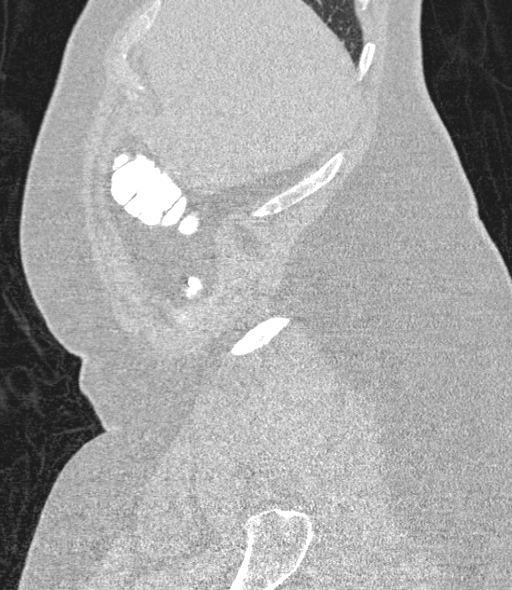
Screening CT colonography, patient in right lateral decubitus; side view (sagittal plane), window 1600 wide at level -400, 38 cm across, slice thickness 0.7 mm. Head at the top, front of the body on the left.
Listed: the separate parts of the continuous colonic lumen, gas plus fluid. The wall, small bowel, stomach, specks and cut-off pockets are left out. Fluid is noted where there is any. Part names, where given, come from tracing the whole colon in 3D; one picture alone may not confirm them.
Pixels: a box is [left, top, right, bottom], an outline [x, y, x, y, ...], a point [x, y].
The plane lies 13 cm right of the midline. 5 separate pieces of colon lumen.
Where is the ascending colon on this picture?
Outline [139, 156, 151, 162, 159, 174, 165, 175, 180, 192, 169, 207, 162, 209, 159, 220, 155, 223, 147, 223, 139, 218, 141, 210, 135, 216, 126, 209, 125, 206, 138, 194, 137, 190, 123, 204, 112, 193, 112, 179, 116, 171], 2.6 cm wide, fluid-filled, almost no gas, tagged bright, near 1120 HU; [115, 155, 126, 166], 0.6 cm wide, filled with fluid, tagged bright, near 1220 HU; outline [183, 197, 185, 203, 183, 210, 178, 218, 174, 222, 168, 224, 163, 223, 164, 217, 180, 200, 180, 198], 0.9 cm wide, filled with fluid, tagged bright, near 1150 HU; [179, 217, 196, 233], 0.9 cm wide, fluid-filled, almost no gas, tagged bright, near 1030 HU.
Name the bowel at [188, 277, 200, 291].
Upper cecum or lowest ascending colon, 0.7 cm wide, fluid-filled, almost no gas, tagged (1570 HU).